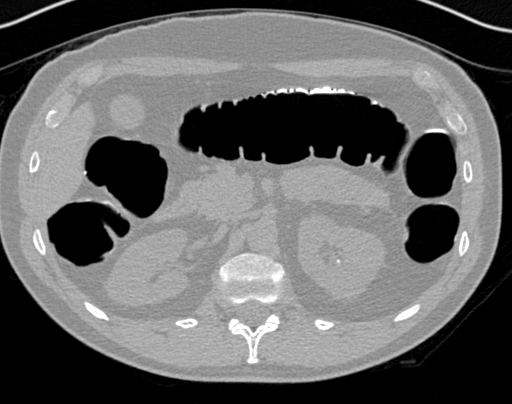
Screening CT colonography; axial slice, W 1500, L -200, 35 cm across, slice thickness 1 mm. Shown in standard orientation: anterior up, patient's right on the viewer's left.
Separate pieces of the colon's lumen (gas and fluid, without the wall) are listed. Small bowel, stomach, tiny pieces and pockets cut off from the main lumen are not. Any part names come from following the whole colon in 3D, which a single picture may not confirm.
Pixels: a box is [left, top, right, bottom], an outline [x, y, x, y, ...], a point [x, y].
Patient prone (lying on the front): fluid settles along the front wall.
Height: about 13 cm above the top of the iliac crests. Colon lumen: 5 pieces.
Hepatic flexure running into the ascending colon, on the patient's right, at [48, 202, 128, 265]: 3.6 cm wide, gas-filled; some tagged residue lies along the wall. Transverse colon running into the hepatic flexure, on the patient's right, at [86, 137, 166, 217]: 4.2 cm wide, no fluid. Transverse colon, across the midline, at [180, 87, 405, 169]: 4.5 cm wide, fluid fills about 5%, contrast-tagged, about 610 HU, up to 6 mm deep, fluid at [269, 87, 354, 95]. Descending colon, on the patient's left, at [405, 205, 458, 262]: 3.1 cm wide, filled with gas. Transverse colon, on the patient's left, at [406, 129, 455, 196]: 3.4 cm wide, under 5% fluid, tagged (830 HU), up to 4 mm deep, fluid at [425, 129, 446, 134].
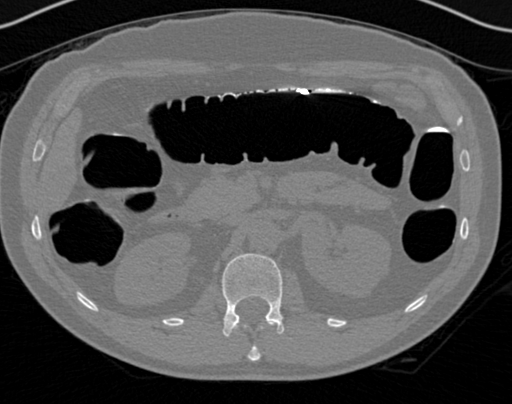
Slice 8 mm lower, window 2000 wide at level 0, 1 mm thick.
6 separate pieces of colon lumen.
Ascending colon near the hepatic flexure, on the patient's right, at [50, 202, 122, 265]: 3.7 cm wide, filled with gas. Transverse colon near the hepatic flexure, on the patient's right, at [83, 135, 160, 187]: 3.4 cm wide, filled with gas. Hepatic flexure, on the patient's right, at [126, 193, 154, 210]: 1.1 cm wide, no fluid. Transverse colon, across the midline, at outline [283, 87, 340, 89, 392, 109, 413, 134, 401, 158, 398, 183, 387, 186, 378, 181, 372, 173, 377, 164, 364, 165, 364, 156, 356, 163, 341, 158, 335, 140, 326, 151, 310, 149, 291, 159, 270, 160, 265, 155, 261, 161, 253, 161, 243, 151, 239, 162, 211, 163, 201, 152, 198, 161, 185, 162, 169, 155, 151, 122, 150, 114, 157, 106, 165, 104, 168, 110, 174, 101, 180, 101, 180, 110, 184, 112, 186, 100, 191, 97, 203, 97, 207, 104, 214, 97, 222, 102, 223, 94, 228, 92, 239, 97, 254, 90]: 5.0 cm wide, under 5% fluid, tagged (560 HU), up to 7 mm deep, fluid at [266, 87, 350, 96] and [228, 92, 238, 98]. Descending colon, on the patient's left, at [403, 209, 455, 261]: 3.3 cm wide, gas-filled, no fluid. Transverse colon, on the patient's left, at [410, 127, 452, 200]: 2.7 cm wide, fluid fills about 5%, tagged (1340 HU), up to 5 mm deep, fluid at [426, 127, 448, 133].
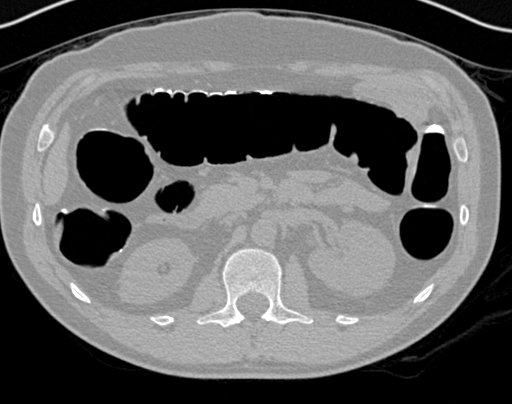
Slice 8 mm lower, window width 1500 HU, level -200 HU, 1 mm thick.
The open lumen of the colon shows in 5 places.
Ascending colon near the hepatic flexure, on the patient's right, at [57, 209, 130, 265]: 3.4 cm wide, gas, with bright residue at its wall. Transverse colon, on the patient's right, at [77, 131, 152, 202]: 4.4 cm wide, filled with gas. Transverse colon, across the midline, at outline [156, 88, 180, 91, 184, 103, 196, 90, 232, 90, 238, 95, 269, 90, 340, 97, 389, 110, 406, 121, 416, 134, 415, 142, 404, 152, 402, 190, 394, 194, 380, 188, 368, 175, 370, 167, 359, 165, 355, 151, 348, 156, 340, 152, 334, 146, 334, 122, 330, 124, 327, 141, 315, 148, 299, 150, 293, 143, 287, 152, 263, 157, 247, 153, 244, 160, 234, 162, 213, 163, 204, 156, 197, 164, 170, 163, 160, 150, 155, 150, 146, 134, 139, 134, 127, 114, 132, 100, 137, 106, 148, 90]: 4.8 cm wide, a little fluid, tagged bright, near 300 HU, fluid at [147, 88, 180, 97], [202, 90, 237, 97] and [255, 90, 274, 94]. Descending colon, on the patient's left, at [400, 209, 452, 258]: 3.3 cm wide, filled with gas. Transverse colon, on the patient's left, at [412, 124, 450, 201]: 2.3 cm wide, 5% of it is fluid, tagged bright, near 1560 HU, up to 8 mm deep, fluid at [425, 124, 443, 135].